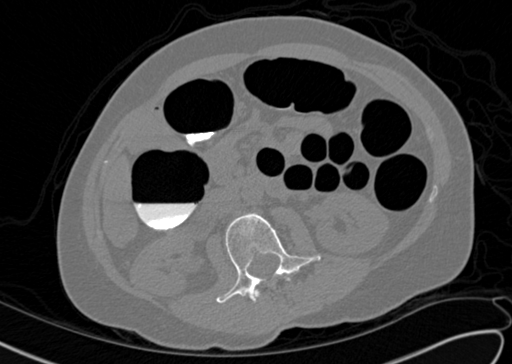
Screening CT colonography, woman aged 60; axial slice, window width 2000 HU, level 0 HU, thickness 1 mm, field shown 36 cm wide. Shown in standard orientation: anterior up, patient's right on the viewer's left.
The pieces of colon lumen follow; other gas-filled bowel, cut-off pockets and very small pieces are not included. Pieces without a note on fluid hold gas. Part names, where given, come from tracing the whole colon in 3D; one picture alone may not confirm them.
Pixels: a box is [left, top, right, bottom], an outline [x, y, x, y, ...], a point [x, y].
The fluid lies against the posterior wall of the bowel, so the patient is supine.
Height: about 7 cm above the iliac crests. Colon lumen: 5 pieces.
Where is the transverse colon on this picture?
On the patient's right, [164, 79, 232, 132], 3.6 cm wide, gas, with bright residue at its wall; on the patient's left, [244, 58, 355, 112], 3.5 cm wide; on the patient's left, [361, 100, 410, 155], 3.2 cm wide.
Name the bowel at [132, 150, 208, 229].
Ascending colon near the hepatic flexure, 4.8 cm wide, fluid fills about 25%, contrast-tagged, about 780 HU, up to 20 mm deep, fluid at [134, 201, 196, 229].
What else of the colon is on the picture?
Descending colon, on the patient's left, [375, 154, 425, 209], 3.4 cm wide.